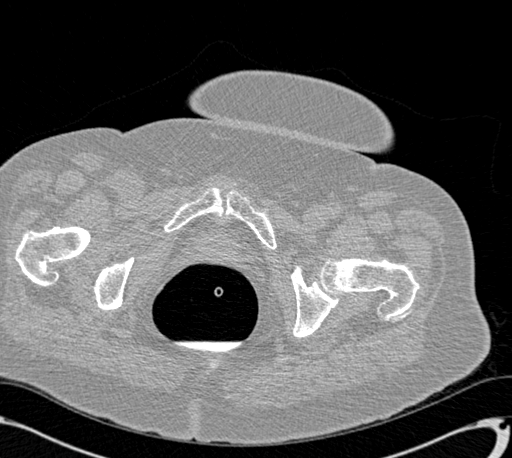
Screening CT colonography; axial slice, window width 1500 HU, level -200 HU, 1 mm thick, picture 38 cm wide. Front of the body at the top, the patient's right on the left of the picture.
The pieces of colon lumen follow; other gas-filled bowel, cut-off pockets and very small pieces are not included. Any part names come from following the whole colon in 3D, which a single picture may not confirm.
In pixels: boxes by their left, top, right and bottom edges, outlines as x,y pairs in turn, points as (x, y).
Patient supine (lying on the back): fluid settles along the posterior wall.
Level: about 16 cm below the iliac crests. Colon lumen: one piece.
Loop of colon at (l=153, t=264, r=257, b=351): 6.3 cm wide, about 10% fluid, contrast-tagged, about 740 HU, up to 9 mm deep, fluid at (l=173, t=340, r=241, b=351).
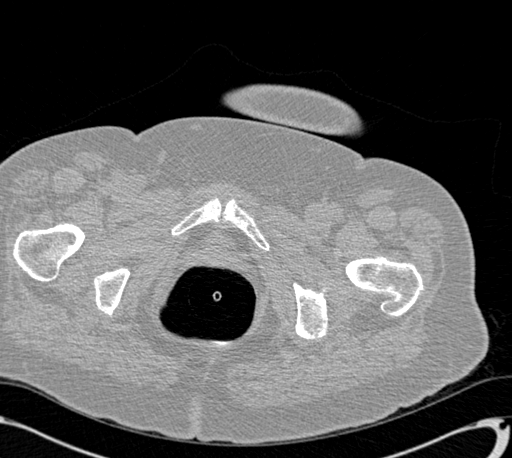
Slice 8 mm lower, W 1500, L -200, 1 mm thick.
One piece of colon lumen.
Rectum at (l=161, t=267, r=255, b=346): 5.5 cm wide, 5% of it is fluid, near 120 HU, up to 7 mm deep, fluid at (l=188, t=337, r=231, b=346).
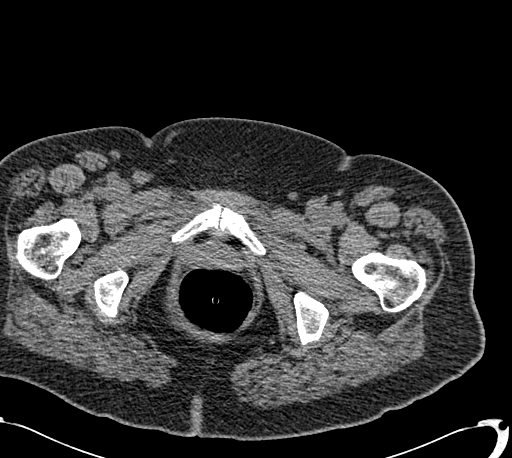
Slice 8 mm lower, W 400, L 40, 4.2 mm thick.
The open lumen of the colon shows in one place.
Rectum at (l=181, t=271, r=250, b=328): 3.8 cm wide, filled with gas.